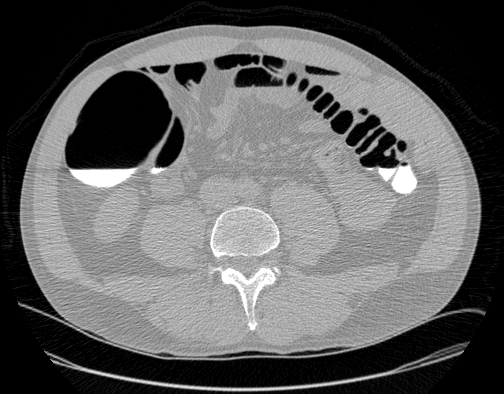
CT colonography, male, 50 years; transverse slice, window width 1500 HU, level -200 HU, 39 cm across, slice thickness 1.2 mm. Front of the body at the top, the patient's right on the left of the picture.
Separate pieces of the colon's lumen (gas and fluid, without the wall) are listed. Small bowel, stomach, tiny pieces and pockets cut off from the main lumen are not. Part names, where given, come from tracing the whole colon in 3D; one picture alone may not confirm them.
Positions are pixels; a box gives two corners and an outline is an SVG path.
Patient supine (lying on the back): fluid settles along the back wall.
Level: at the top of the iliac crests. 9 separate pieces of colon lumen.
Colon, on the patient's right, at x1=66 y1=71 x2=171 y2=186: 6.2 cm wide, 10% of it is fluid, tagged (930 HU), up to 17 mm deep, fluid at x1=70 y1=165 x2=137 y2=186. Colon, on the patient's right, at outline M176 118L179 121L183 134V140L180 150L176 157L166 166L164 170L153 173L152 168L157 166V158L167 141Z: 1.3 cm wide, fluid fills about 10%, tagged (710 HU), up to 7 mm deep, fluid at x1=152 y1=165 x2=166 y2=173. Colon, on the patient's left, at x1=307 y1=86 x2=321 y2=100: 0.7 cm wide, gas-filled, no fluid. Colon, on the patient's left, at x1=314 y1=93 x2=332 y2=111: 0.7 cm wide, gas only. Colon, on the patient's left, at x1=324 y1=102 x2=338 y2=117: 0.5 cm wide, gas-filled, no fluid. Colon, on the patient's left, at x1=331 y1=111 x2=352 y2=133: 1.3 cm wide, gas-filled, no fluid. Colon, on the patient's left, at outline M372 115L378 119L379 123L368 129L366 133L355 144H348L346 140L351 131L358 124L363 123L367 118Z: 1.0 cm wide, gas only. Colon, on the patient's left, at x1=356 y1=127 x2=384 y2=153: 0.5 cm wide, no fluid. Colon, on the patient's left, at outline M387 133L391 134L395 141L382 154L385 157H389L393 150V157L398 161L397 165L401 166L405 163L409 167V192L405 194L398 192L391 181L386 180L378 172L366 169V166L360 161L362 157L370 153L379 144V140Z: 1.6 cm wide, about 50% fluid, tagged bright, near 1080 HU, up to 24 mm deep, fluid at x1=366 y1=164 x2=409 y2=194.